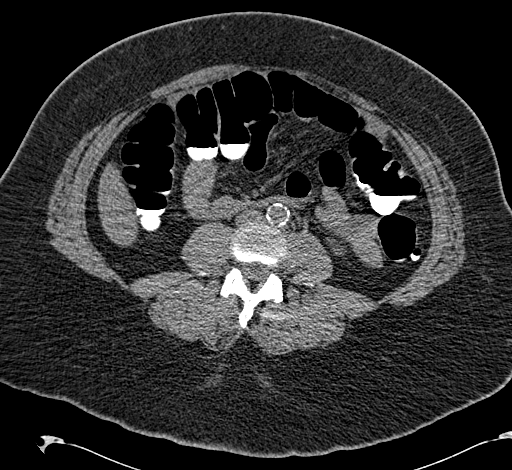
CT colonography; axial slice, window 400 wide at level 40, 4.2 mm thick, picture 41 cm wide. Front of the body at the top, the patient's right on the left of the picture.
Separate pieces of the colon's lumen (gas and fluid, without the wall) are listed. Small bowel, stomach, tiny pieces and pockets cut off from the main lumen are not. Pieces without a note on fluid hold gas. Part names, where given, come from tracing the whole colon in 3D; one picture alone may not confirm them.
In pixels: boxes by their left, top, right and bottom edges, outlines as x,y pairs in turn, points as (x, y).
Position: supine (lying on the back), as the fluid layers on the posterior side.
Level: about 4 cm above the top of the iliac crests. Colon lumen: 6 pieces.
Loop of colon, on the patient's right, at outline (144,120,159,121,173,129,171,140,161,144,172,155,167,170,169,186,145,192,162,196,165,202,153,228,144,226,143,216,137,210,137,183,127,180,124,175,126,168,138,170,141,167,137,161,125,162,123,149,126,145,141,144,138,139,129,137): 2.5 cm wide, about 10% fluid, contrast-tagged, about 850 HU, up to 18 mm deep, fluid at (l=137, t=207, r=163, b=228). Loop of colon, on the patient's right, at (l=149, t=105, r=171, b=119): 0.9 cm wide. Loop of colon, on the patient's right, at outline (202,90,209,91,215,110,216,130,213,128,210,133,217,146,217,152,211,157,196,158,188,150,188,140,192,129,182,120,178,110,181,103,190,97,193,99,196,107,195,114,199,119,202,116,202,111,198,94): 2.0 cm wide, 20% of it is fluid, tagged (860 HU), up to 11 mm deep, fluid at (l=188, t=145, r=217, b=158). Loop of colon, near the midline, at outline (243,73,254,74,264,81,269,90,270,102,261,115,241,120,247,134,245,149,237,157,228,157,221,152,223,121,214,85,227,81,235,101,237,94,232,79): 2.7 cm wide, fluid fills about 10%, tagged bright, near 830 HU, up to 13 mm deep, fluid at (l=221, t=142, r=246, b=157). Loop of colon, on the patient's left, at outline (361,134,372,137,379,149,389,154,389,158,381,167,382,172,386,173,396,163,399,166,394,169,396,177,400,181,407,177,418,185,412,198,406,197,388,213,377,209,370,198,383,184,368,183,362,186,358,181,354,163,362,156,358,153,352,154,351,146,356,136): 2.0 cm wide, about 20% fluid, tagged bright, near 1050 HU, fluid at (l=370, t=190, r=414, b=213). Loop of colon, on the patient's left, at (l=379, t=215, r=418, b=261): 2.5 cm wide, 10% of it is fluid, tagged (390 HU), fluid at (l=395, t=253, r=418, b=261).
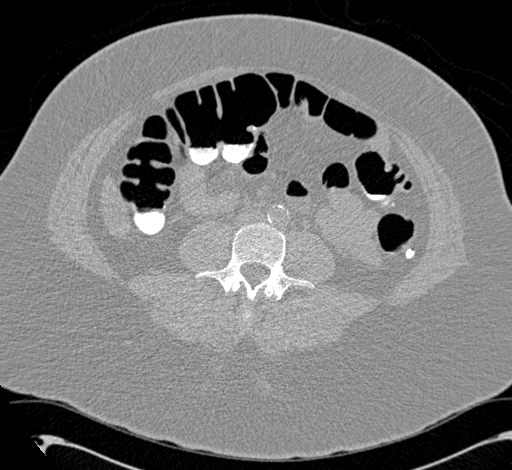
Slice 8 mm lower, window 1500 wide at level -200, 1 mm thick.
6 separate pieces of colon lumen.
Loop of colon, on the patient's right, at outline (141,143,165,144,170,161,151,158,148,164,155,169,169,168,174,173,170,184,154,183,156,190,166,190,168,196,162,200,159,208,163,224,153,234,139,229,135,213,138,210,142,213,153,211,156,207,139,207,134,199,129,200,121,191,123,182,135,186,140,183,137,176,127,176,123,169,126,165,141,164,138,157,128,157,130,149): 1.9 cm wide, fluid fills about 20%, tagged bright, near 940 HU, up to 22 mm deep, fluid at (l=135, t=208, r=163, b=234). Loop of colon, on the patient's right, at (l=143, t=116, r=165, b=138): 1.6 cm wide. Loop of colon, on the patient's right, at (l=167, t=109, r=184, b=142): 0.6 cm wide. Loop of colon, near the midline, at outline (246,74,258,75,266,82,274,96,274,111,262,124,245,127,253,145,243,159,230,162,220,154,206,164,197,164,190,155,192,142,175,105,176,98,194,91,200,105,199,91,210,86,220,120,223,106,217,84,228,81,234,92,234,79): 3.4 cm wide, fluid fills about 15%, tagged (800 HU), up to 19 mm deep, fluid at (l=189, t=141, r=253, b=164). Loop of colon, on the patient's left, at outline (367,152,375,152,378,155,383,162,382,169,385,173,390,172,394,165,398,168,392,177,394,181,403,175,402,179,399,182,397,181,392,187,390,193,391,204,389,206,381,207,377,199,370,198,358,176,356,161,362,154): 2.2 cm wide, about 15% fluid, contrast-tagged, about 430 HU, up to 13 mm deep, fluid at (l=366, t=192, r=391, b=207). Loop of colon, on the patient's left, at (l=378, t=214, r=412, b=250): 2.4 cm wide.
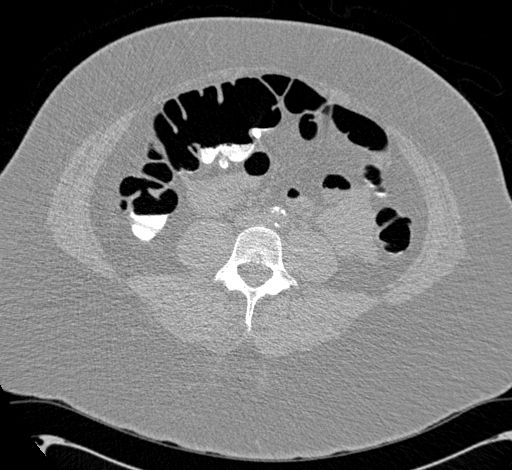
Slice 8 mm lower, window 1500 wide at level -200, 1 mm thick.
7 separate pieces of colon lumen.
Loop of colon, on the patient's right, at outline (128,177,161,185,157,188,148,186,145,189,156,201,160,200,160,196,169,189,176,195,174,208,168,213,160,230,148,241,138,238,132,230,132,213,135,208,133,202,141,196,142,190,136,189,128,195,120,192,121,183): 2.7 cm wide, about 40% fluid, contrast-tagged, about 840 HU, up to 25 mm deep, fluid at (l=132, t=211, r=168, b=241). Loop of colon, on the patient's right, at outline (152,163,165,164,171,172,170,180,166,182,153,175,146,173,143,170,146,164): 1.2 cm wide. Loop of colon, on the patient's right, at (l=148, t=150, r=161, b=158): 0.6 cm wide. Loop of colon, on the patient's right, at outline (243,78,257,79,274,96,276,103,270,109,279,111,277,123,258,137,250,127,247,134,253,145,251,151,240,161,230,161,225,168,215,161,203,162,201,144,196,141,186,148,198,161,197,167,190,172,188,167,175,168,154,125,160,114,176,135,179,132,164,110,166,103,174,100,186,121,188,115,179,99,181,94,197,91,202,97,204,89,214,87,220,105,224,101,222,84,234,86): 4.1 cm wide, fluid fills about 15%, tagged bright, near 580 HU, up to 22 mm deep, fluid at (l=251, t=127, r=269, b=137) and (l=200, t=142, r=253, b=168). Loop of colon, on the patient's left, at (l=366, t=166, r=379, b=184): 0.9 cm wide. Loop of colon, on the patient's left, at (l=376, t=208, r=395, b=225): 0.9 cm wide. Loop of colon, on the patient's left, at (l=380, t=218, r=409, b=251): 1.9 cm wide.